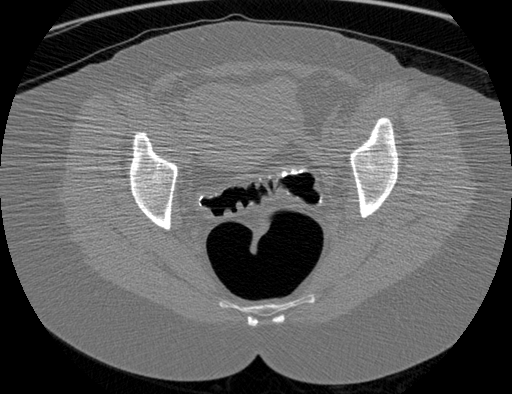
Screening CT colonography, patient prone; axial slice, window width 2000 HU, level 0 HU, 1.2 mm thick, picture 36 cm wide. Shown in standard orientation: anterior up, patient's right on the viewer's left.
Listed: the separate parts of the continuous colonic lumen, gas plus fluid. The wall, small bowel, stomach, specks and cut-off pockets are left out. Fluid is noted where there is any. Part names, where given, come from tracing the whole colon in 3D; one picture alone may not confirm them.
Boxes give (left top right bottom), outlines (x y x y ...) and points (x y), in pixels.
Level: about 10 cm below the top of the iliac crests. The open lumen of the colon shows in 3 places.
1. Sigmoid colon, near the midline: outline (252 184 256 190 261 189 262 188 260 187 262 186 266 191 262 192 258 190 257 195 259 199 256 200 258 202 254 199 248 199 245 206 241 200 238 199 234 203 234 207 236 209 235 211 232 211 230 206 225 206 222 214 215 215 210 206 202 204 201 202 202 199 211 200 218 198 225 190 229 188 233 189 236 187 238 189 242 188 247 190); 1.1 cm wide; gas-filled; some tagged residue lies along the wall.
2. Rectum near the sigmoid colon, near the midline: (207 212 322 299); 4.0 cm wide.
3. Sigmoid colon, on the patient's left: outline (292 169 306 169 309 171 310 176 313 178 311 188 317 193 318 196 316 202 308 202 301 196 294 194 290 191 291 188 287 187 282 182 283 177 281 176 281 173 283 171); 1.7 cm wide; fluid fills about 20%, tagged bright, near 800 HU, up to 7 mm deep, fluid at (281 169 308 178).
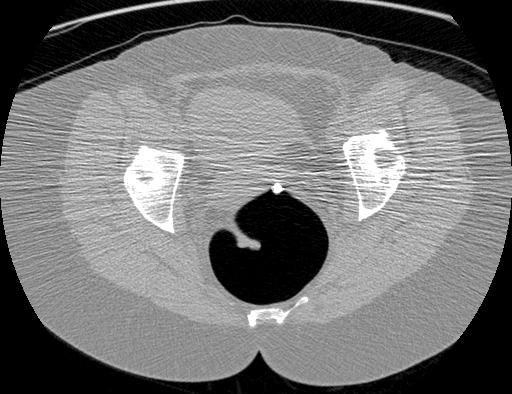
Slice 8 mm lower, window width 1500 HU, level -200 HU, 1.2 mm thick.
One piece of colon lumen.
1. Rectum near the sigmoid colon, near the midline: (209 190 327 304); 4.6 cm wide; gas-filled; some tagged residue lies along the wall.
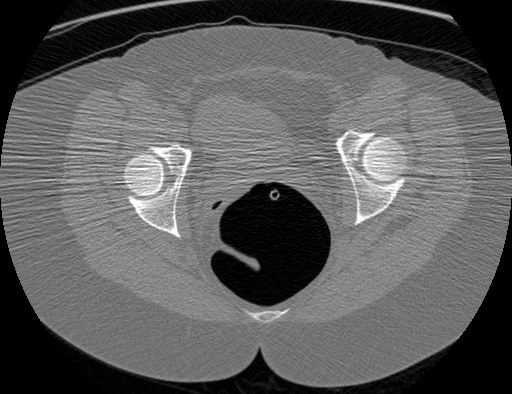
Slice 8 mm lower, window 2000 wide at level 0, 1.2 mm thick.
Colon lumen: one piece.
1. Rectum near the sigmoid colon, near the midline: (211 183 329 305); 5.5 cm wide; gas-filled; some tagged residue lies along the wall.